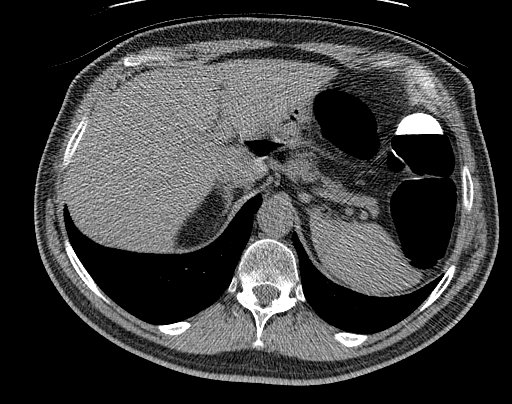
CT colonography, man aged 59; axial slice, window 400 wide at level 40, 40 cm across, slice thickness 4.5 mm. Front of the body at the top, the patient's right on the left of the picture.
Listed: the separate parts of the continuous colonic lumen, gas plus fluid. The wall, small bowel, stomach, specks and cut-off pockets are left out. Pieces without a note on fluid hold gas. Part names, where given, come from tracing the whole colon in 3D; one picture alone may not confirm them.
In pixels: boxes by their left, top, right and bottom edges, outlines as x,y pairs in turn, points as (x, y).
Patient prone: fluid settles along the anterior wall.
The slice lies about 18 cm above the iliac crests. 3 separate pieces of colon lumen.
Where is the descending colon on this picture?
On the patient's left, (l=391, t=179, r=455, b=258), 4.7 cm wide.
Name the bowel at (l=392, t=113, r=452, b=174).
Left colic (splenic) flexure running into the transverse colon, 3.6 cm wide, fluid fills about 30%, tagged bright, near 1500 HU, up to 19 mm deep, fluid at (l=396, t=113, r=443, b=136).
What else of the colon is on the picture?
Transverse colon, on the patient's left, (l=316, t=92, r=375, b=154), 3.5 cm wide.
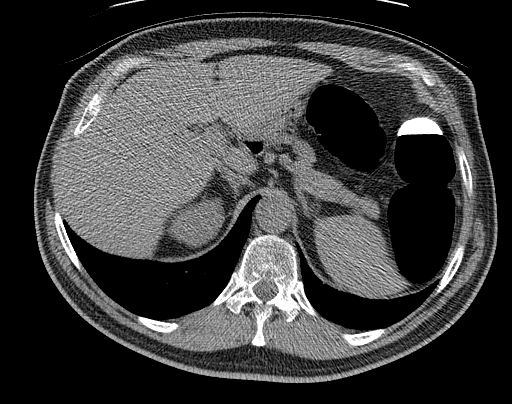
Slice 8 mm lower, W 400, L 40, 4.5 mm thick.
3 separate pieces of colon lumen.
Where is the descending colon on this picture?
On the patient's left, (l=388, t=186, r=453, b=279), 5.0 cm wide.
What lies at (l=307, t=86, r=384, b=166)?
Transverse colon, 4.1 cm wide.
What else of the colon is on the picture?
Transverse colon near the left colic (splenic) flexure, on the patient's left, (l=395, t=119, r=454, b=181), 4.0 cm wide, 20% of it is fluid, tagged bright, near 1440 HU, up to 15 mm deep, fluid at (l=398, t=119, r=441, b=137).
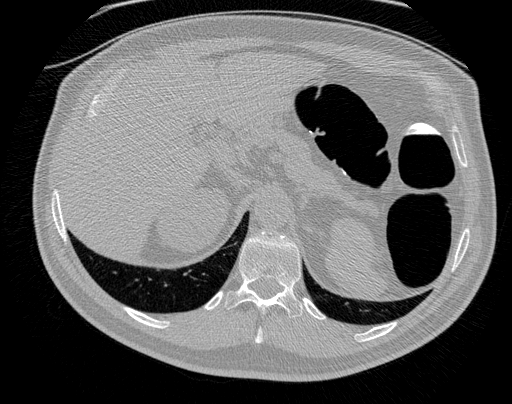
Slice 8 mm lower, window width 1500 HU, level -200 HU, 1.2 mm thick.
3 separate pieces of colon lumen.
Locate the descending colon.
On the patient's left, (l=387, t=194, r=450, b=287), 5.0 cm wide.
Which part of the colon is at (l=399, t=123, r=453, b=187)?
Transverse colon near the left colic (splenic) flexure, 4.0 cm wide, 10% of it is fluid, tagged bright, near 1030 HU, up to 10 mm deep, fluid at (l=407, t=123, r=439, b=135).
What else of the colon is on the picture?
Transverse colon, on the patient's left, outline (331,84,358,96,386,132,385,143,375,156,386,151,389,171,376,187,352,178,335,158,330,159,315,140,326,132,318,126,313,131,309,129,297,113,296,97,301,91,316,87,316,100,322,87), 4.3 cm wide.